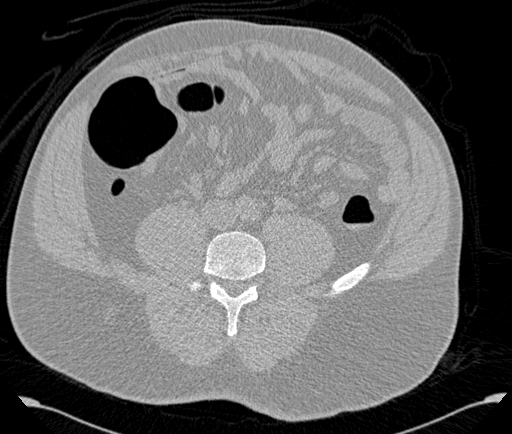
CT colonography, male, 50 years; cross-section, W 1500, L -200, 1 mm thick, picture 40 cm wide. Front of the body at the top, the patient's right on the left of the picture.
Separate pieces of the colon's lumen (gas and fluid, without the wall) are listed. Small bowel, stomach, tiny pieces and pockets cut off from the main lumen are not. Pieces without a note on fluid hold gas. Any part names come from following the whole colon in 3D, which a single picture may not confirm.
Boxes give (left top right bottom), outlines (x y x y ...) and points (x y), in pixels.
Position: supine (lying on the back), as the fluid layers on the posterior side.
Height: at the top of the iliac crests. The open lumen of the colon shows in 5 places.
1. Cecum, on the patient's right: (88 77 176 167); 5.7 cm wide.
2. Cecum, on the patient's right: (112 179 123 194); 0.8 cm wide.
3. Sigmoid colon, on the patient's right: (178 83 212 110); 2.0 cm wide.
4. Sigmoid colon, near the midline: (214 87 223 102); 0.6 cm wide.
5. Descending colon near the sigmoid colon, on the patient's left: (343 196 372 229); 2.1 cm wide; 20% of it is fluid, untagged (60 HU), up to 6 mm deep, fluid at (345 222 370 229).